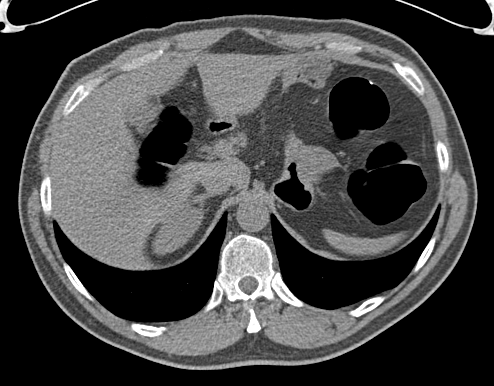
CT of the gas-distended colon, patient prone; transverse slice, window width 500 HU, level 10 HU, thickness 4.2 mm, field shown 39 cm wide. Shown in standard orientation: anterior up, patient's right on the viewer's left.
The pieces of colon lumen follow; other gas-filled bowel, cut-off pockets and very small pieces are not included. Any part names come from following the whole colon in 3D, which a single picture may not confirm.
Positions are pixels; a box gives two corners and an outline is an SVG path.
Height: about 19 cm above the iliac crests. 5 separate pieces of colon lumen.
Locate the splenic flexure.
On the patient's left, x1=349 y1=173 x2=363 y2=194, 0.8 cm wide, filled with gas.
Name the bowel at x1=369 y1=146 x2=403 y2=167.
Descending colon, 1.4 cm wide, gas only.
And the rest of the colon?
Transverse colon near the hepatic flexure, on the patient's right, outline M171 110L174 111L170 115L185 121L188 130L184 140L176 141L183 146V151L173 161L168 162L147 156L144 153V148L151 135L166 121L165 113Z, 2.2 cm wide, gas only.
Transverse colon near the splenic flexure, on the patient's left, x1=330 y1=78 x2=387 y2=134, 3.4 cm wide, gas-filled, no fluid.
Descending colon near the splenic flexure, on the patient's left, x1=355 y1=165 x2=425 y2=223, 3.5 cm wide, filled with gas.